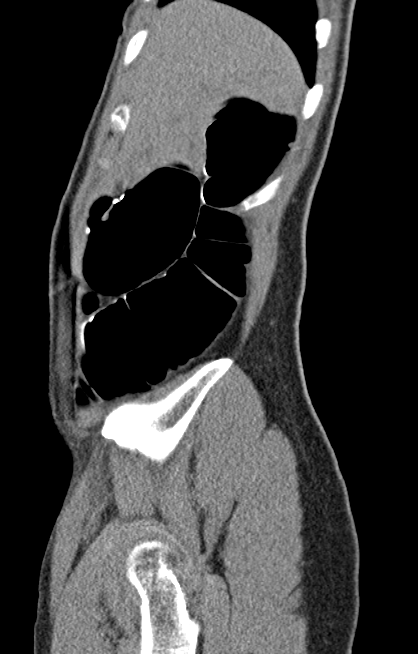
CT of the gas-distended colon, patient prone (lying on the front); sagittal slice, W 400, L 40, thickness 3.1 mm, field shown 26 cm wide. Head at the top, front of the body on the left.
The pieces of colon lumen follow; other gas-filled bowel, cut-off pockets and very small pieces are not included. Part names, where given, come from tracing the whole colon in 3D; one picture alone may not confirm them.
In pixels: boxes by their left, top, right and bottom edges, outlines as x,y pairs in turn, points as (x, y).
The plane lies 11 cm right of the midline. The open lumen of the colon shows in 5 places.
Colon at (l=86, t=168, r=198, b=293): 4.7 cm wide, filled with gas. Colon at outline (182,260,232,300,227,318,196,353,183,361,171,357,172,366,164,359,161,378,151,381,140,375,145,387,99,392,87,375,87,366,91,365,88,326,119,300,136,317,128,295,155,281,165,281,170,270): 4.7 cm wide, gas-filled; some tagged residue lies along the wall. Colon at outline (194,240,205,243,244,245,247,248,247,259,238,261,242,268,242,294,236,293,222,284,189,256,188,251): 2.1 cm wide, gas-filled, no fluid. Colon at (l=197, t=206, r=241, b=240): 1.6 cm wide, gas-filled, no fluid. Colon at (l=204, t=102, r=291, b=204): 4.2 cm wide, gas-filled, no fluid.